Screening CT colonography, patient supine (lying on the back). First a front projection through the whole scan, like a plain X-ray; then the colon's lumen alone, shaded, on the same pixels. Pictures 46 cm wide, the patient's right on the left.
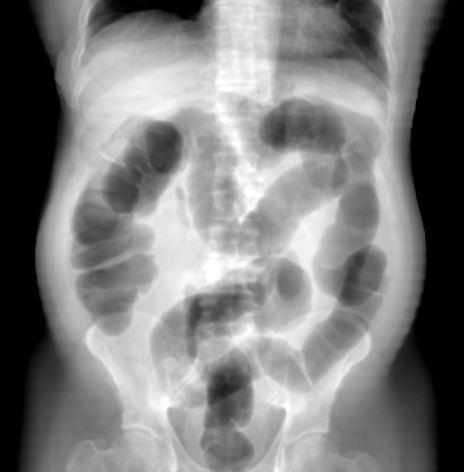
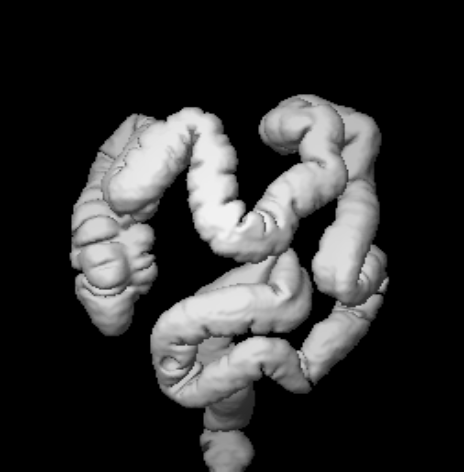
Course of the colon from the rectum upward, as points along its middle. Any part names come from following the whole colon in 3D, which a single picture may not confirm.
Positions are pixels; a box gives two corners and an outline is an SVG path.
Rectum: (x=217, y=465) -> (x=212, y=436) -> (x=218, y=414) -> (x=227, y=407).
Rectosigmoid region: (x=227, y=407) -> (x=232, y=387) -> (x=221, y=361).
Sigmoid colon: (x=221, y=361) -> (x=203, y=326) -> (x=219, y=302) -> (x=248, y=286) -> (x=278, y=272) -> (x=293, y=289) -> (x=278, y=312) -> (x=241, y=305) -> (x=202, y=313) -> (x=174, y=331) -> (x=181, y=357) -> (x=197, y=382) -> (x=221, y=380) -> (x=248, y=358) -> (x=280, y=360) -> (x=293, y=372) -> (x=321, y=353) -> (x=345, y=329) -> (x=357, y=302) -> (x=363, y=282).
Sigmoid-descending junction: (x=363, y=282) -> (x=369, y=260) -> (x=356, y=284) -> (x=349, y=291).
Descending colon: (x=349, y=291) -> (x=345, y=263) -> (x=352, y=231) -> (x=358, y=206) -> (x=353, y=182) -> (x=361, y=143).
Splenic flexure: (x=361, y=143) -> (x=327, y=129) -> (x=309, y=130).
Transverse colon: (x=309, y=130) -> (x=279, y=133) -> (x=292, y=125) -> (x=323, y=135) -> (x=328, y=174) -> (x=301, y=190) -> (x=273, y=212) -> (x=258, y=238) -> (x=225, y=233) -> (x=212, y=199) -> (x=214, y=161) -> (x=199, y=129) -> (x=168, y=146) -> (x=147, y=180) -> (x=123, y=197) -> (x=136, y=177) -> (x=158, y=153) -> (x=162, y=147).
Right colic (hepatic) flexure: (x=162, y=147) -> (x=151, y=148) -> (x=129, y=161).
Ascending colon: (x=129, y=161) -> (x=113, y=196) -> (x=96, y=228) -> (x=101, y=237).
Upper cecum or lowest ascending colon: (x=101, y=237) -> (x=122, y=260).
Cecum: (x=122, y=260) -> (x=113, y=290).
Length along the centre, lowest rectum to cecum: 219 cm. It holds 3,300 mL of gas and 130 mL of fluid. The largest share of the fluid, 50 mL, is in the ascending colon. The lumen is widest in the ascending colon (4.8 cm). Above the top of the iliac crests, the splenic flexure rises 18 cm and the hepatic flexure 16 cm. A sigmoid loop reaches 4 cm above the top of the iliac crests.